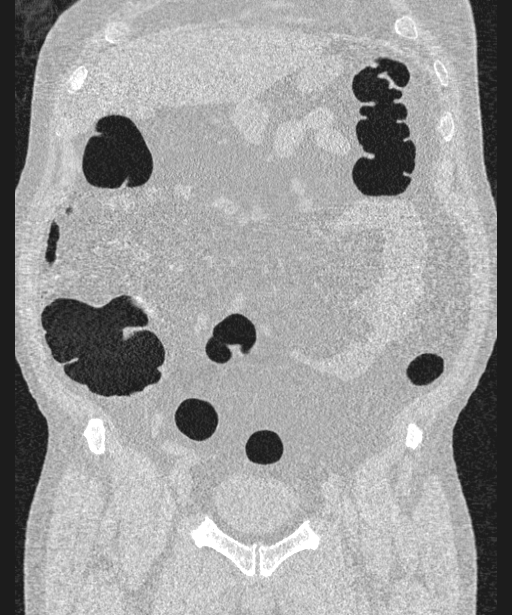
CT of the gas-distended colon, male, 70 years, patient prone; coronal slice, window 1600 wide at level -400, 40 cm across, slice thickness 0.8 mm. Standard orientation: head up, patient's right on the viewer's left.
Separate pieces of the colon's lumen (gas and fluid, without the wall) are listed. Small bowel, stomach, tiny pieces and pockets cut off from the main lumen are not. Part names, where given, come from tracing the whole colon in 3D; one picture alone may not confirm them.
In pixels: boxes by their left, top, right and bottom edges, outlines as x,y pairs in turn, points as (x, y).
The open lumen of the colon shows in 7 places.
| Part | Side | Place | Width | Content |
| --- | --- | --- | --- | --- |
| stretch from the ascending colon to the cecum | on the patient's right | outline (122,296,140,309,147,320,142,325,121,326,119,340,132,340,137,333,149,332,158,340,157,346,162,346,163,359,156,367,159,378,155,382,128,394,104,395,66,373,65,365,77,362,79,357,74,355,65,361,54,357,58,355,52,354,46,339,42,313,58,299,75,300,98,309) | 4.4 cm | gas-filled, no fluid |
| transverse colon near the hepatic flexure | on the patient's right | (l=83, t=116, r=152, b=187) | 3.9 cm | no fluid |
| sigmoid colon | on the patient's right | (l=175, t=399, r=217, b=439) | 3.0 cm | no fluid |
| sigmoid colon | near the midline | outline (232,314,245,317,253,325,255,339,245,351,243,351,242,345,239,343,225,343,230,355,225,361,216,361,208,355,206,351,207,344,214,336,214,328) | 2.3 cm | gas-filled, no fluid |
| rectosigmoid region | near the midline | (l=246, t=431, r=282, b=464) | 2.5 cm | no fluid |
| transverse colon near the splenic flexure | on the patient's left | (l=353, t=59, r=414, b=194) | 3.0 cm | gas-filled, no fluid |
| junction of the sigmoid and descending colon | on the patient's left | (l=407, t=354, r=442, b=384) | 2.1 cm | gas-filled, no fluid |